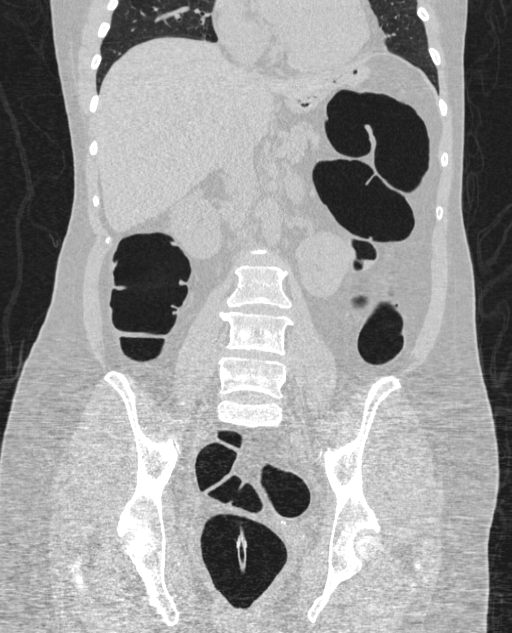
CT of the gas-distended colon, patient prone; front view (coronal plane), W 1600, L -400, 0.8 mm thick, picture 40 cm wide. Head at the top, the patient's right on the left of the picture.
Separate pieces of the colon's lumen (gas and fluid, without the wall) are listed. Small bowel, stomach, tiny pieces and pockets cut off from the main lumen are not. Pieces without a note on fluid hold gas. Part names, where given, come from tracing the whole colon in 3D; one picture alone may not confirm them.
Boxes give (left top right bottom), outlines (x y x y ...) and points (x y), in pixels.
10 separate pieces of colon lumen.
1. Right colic (hepatic) flexure running into the ascending colon, on the patient's right: (110 234 190 333); 4.7 cm wide.
2. Ascending colon near the cecum, on the patient's right: (121 337 163 361); 1.8 cm wide.
3. Sigmoid colon, on the patient's right: (196 444 235 490); 2.6 cm wide.
4. Rectum, near the midline: (201 515 286 607) (less an island that is not lumen, at outline (239 524 243 526 244 534 248 544 246 568 244 574 241 573 238 568 235 542 233 539 236 538 239 533)); 3.0 cm wide.
5. Sigmoid colon, near the midline: outline (232 476 235 476 240 480 237 488 238 492 246 483 249 484 259 499 261 504 260 509 251 511 241 506 234 505 232 503 234 501 232 499 224 502 209 495 210 492 221 486); 1.5 cm wide.
6. Sigmoid colon, near the midline: outline (222 431 235 432 238 434 240 436 239 447 220 438 218 435 219 432); 1.0 cm wide.
7. Sigmoid colon, near the midline: (262 465 309 516); 2.9 cm wide.
8. Transverse colon, on the patient's left: (313 160 413 241); 4.1 cm wide.
9. Descending colon running into the splenic flexure, on the patient's left: outline (341 90 388 96 410 107 422 121 428 140 427 168 410 191 394 186 377 170 377 140 370 124 363 125 369 141 367 153 351 156 335 149 326 131 327 107); 4.2 cm wide.
10. Descending colon, on the patient's left: (358 304 402 364); 3.2 cm wide.